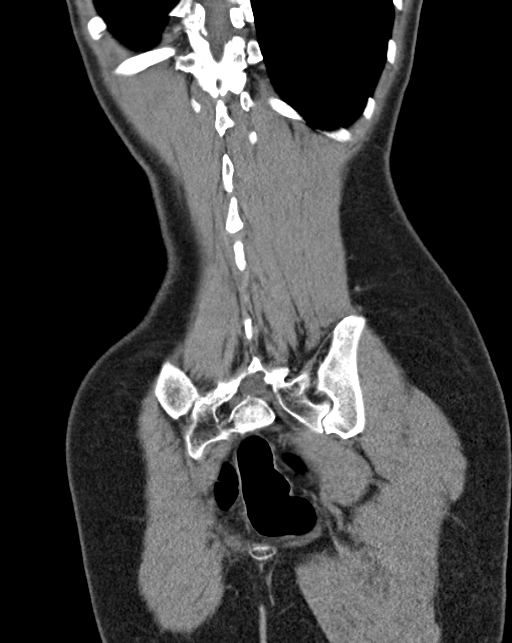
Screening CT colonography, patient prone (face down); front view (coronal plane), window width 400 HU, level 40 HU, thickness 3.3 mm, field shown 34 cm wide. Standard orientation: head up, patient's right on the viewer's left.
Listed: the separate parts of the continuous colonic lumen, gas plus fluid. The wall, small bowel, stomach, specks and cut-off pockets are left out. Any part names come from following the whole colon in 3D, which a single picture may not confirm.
Pixels: a box is [left, top, right, bottom], an outline [x, y, x, y, ...], a point [x, y].
The open lumen of the colon shows in one place.
1. Rectum near the sigmoid colon, near the midline: outline [253, 439, 262, 440, 267, 445, 272, 469, 288, 486, 286, 495, 304, 501, 310, 508, 310, 524, 296, 533, 262, 533, 249, 517, 239, 452]; 2.9 cm wide; gas-filled, no fluid.